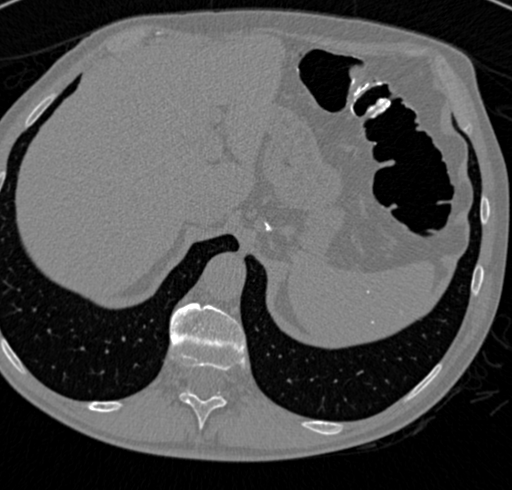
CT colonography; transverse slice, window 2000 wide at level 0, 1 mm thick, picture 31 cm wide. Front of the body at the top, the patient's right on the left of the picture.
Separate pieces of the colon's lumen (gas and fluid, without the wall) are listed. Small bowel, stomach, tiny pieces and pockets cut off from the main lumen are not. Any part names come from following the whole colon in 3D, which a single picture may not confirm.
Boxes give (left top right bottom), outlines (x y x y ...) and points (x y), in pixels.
Patient prone (lying on the front): fluid settles along the front wall.
Level: about 13 cm above the iliac crests. The open lumen of the colon shows in 3 places.
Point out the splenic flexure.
Splenic flexure running into the transverse colon, on the patient's left, outline (378 81 384 82 389 93 388 96 379 96 374 103 369 104 366 107 362 114 358 115 354 109 354 105 356 103 356 100 354 99 355 83 374 83), 1.4 cm wide, about 35% fluid, contrast-tagged, about 380 HU, fluid at (354 81 384 101); on the patient's left, outline (383 98 390 107 399 98 400 104 414 113 414 129 430 138 452 186 451 198 435 202 450 206 445 223 438 229 426 228 427 234 411 230 392 213 398 205 392 202 386 206 373 191 377 171 396 163 393 158 376 159 373 150 378 143 367 137 365 123 370 119 371 106), 3.4 cm wide, about 5% fluid, tagged bright, near 720 HU, up to 13 mm deep, fluid at (370 98 389 118).
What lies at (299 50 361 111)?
Transverse colon, 2.6 cm wide, gas-filled, no fluid.